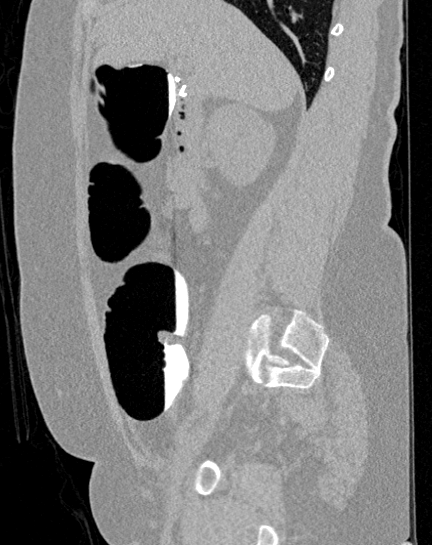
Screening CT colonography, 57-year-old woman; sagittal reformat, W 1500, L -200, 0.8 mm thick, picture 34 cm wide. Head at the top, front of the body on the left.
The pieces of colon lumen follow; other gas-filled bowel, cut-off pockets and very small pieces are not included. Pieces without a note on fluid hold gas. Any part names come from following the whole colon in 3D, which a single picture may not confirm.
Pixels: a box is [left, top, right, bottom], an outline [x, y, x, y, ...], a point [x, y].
Position: supine, as the fluid layers on the posterior side.
The plane lies 5 cm right of the midline. 3 separate pieces of colon lumen.
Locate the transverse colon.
[88, 163, 149, 261], 4.3 cm wide.
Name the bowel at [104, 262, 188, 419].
Stretch from the ascending colon to the cecum, 5.4 cm wide, fluid fills about 20%, tagged (1020 HU), up to 22 mm deep, fluid at [172, 271, 187, 333] and [161, 343, 188, 410].
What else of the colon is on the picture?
Hepatic flexure running into the ascending colon, [96, 65, 181, 161], 5.2 cm wide, 5% of it is fluid, tagged (1040 HU), up to 13 mm deep, fluid at [166, 72, 181, 115].